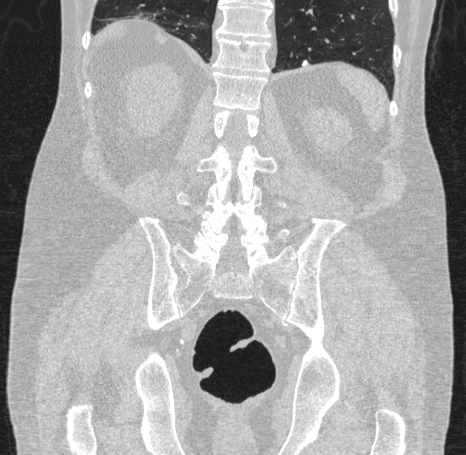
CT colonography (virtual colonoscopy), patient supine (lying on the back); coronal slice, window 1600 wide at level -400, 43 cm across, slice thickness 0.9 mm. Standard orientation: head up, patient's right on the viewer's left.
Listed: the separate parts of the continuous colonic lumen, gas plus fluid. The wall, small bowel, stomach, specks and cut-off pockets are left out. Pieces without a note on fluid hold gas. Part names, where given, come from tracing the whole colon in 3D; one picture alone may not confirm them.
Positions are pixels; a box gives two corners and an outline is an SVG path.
The open lumen of the colon shows in one place.
Rectum, across the midline, at x1=193 y1=310 x2=274 y2=402: 4.4 cm wide.